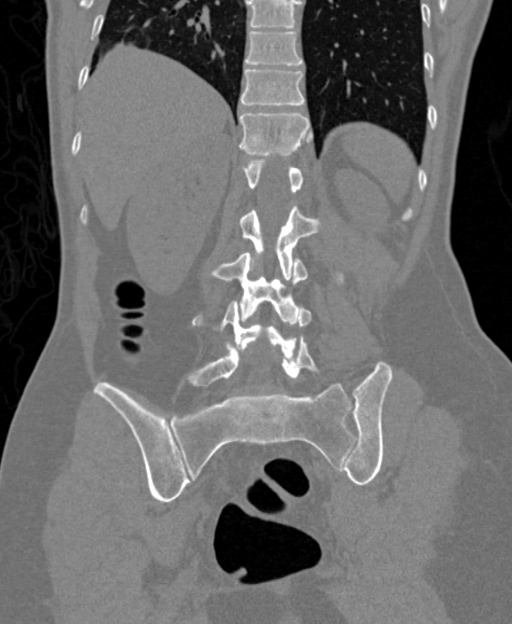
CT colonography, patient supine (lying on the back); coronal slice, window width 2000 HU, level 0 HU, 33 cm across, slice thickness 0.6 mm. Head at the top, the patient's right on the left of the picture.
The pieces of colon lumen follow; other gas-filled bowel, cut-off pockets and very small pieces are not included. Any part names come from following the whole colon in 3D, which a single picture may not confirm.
In pixels: boxes by their left, top, right and bottom edges, outlines as x,y pairs in turn, points as (x, y).
5 separate pieces of colon lumen.
1. Loop of colon, on the patient's right: (l=117, t=281, r=143, b=308); 1.5 cm wide; gas only.
2. Loop of colon, on the patient's right: (l=125, t=326, r=141, b=335); 0.6 cm wide; filled with gas.
3. Loop of colon, near the midline: outline (228,504,234,504,249,517,305,533,318,544,320,556,316,563,259,582,241,581,248,573,244,566,226,571,218,562,214,541,219,518); 3.6 cm wide; gas only.
4. Loop of colon, near the midline: outline (259,480,270,488,280,499,282,502,282,506,279,510,260,510,249,500,249,489); 1.4 cm wide; no fluid.
5. Loop of colon, near the midline: outline (275,460,291,461,301,468,308,485,307,490,302,495,294,495,267,474,265,466); 1.7 cm wide; no fluid.